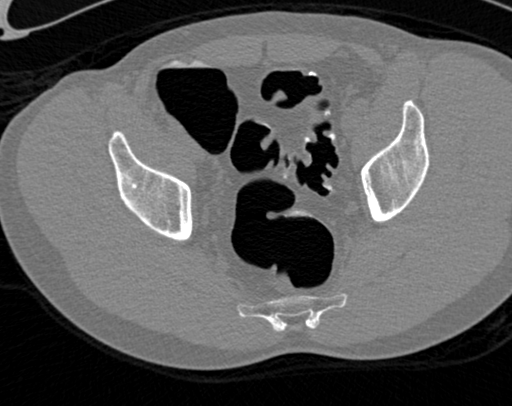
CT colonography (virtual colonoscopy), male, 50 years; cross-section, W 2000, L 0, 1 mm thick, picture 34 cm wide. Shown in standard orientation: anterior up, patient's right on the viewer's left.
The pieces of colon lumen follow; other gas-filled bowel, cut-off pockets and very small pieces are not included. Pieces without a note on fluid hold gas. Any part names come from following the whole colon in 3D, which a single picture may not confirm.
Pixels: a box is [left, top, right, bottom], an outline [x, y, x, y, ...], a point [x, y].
Position: prone (lying on the front), as the fluid layers on the front side.
The slice lies about 11 cm below the top of the iliac crests. 5 separate pieces of colon lumen.
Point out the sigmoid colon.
Near the midline, [231, 121, 278, 171], 2.0 cm wide; near the midline, outline [281, 68, 295, 69, 303, 77, 306, 72, 315, 72, 316, 83, 320, 86, 320, 90, 314, 94, 305, 95, 300, 101, 289, 107, 277, 104, 288, 99, 288, 96, 281, 88, 274, 91, 269, 99, 265, 99, 261, 92, 264, 80, 269, 74], 1.8 cm wide, fluid fills about 5%, tagged (510 HU), up to 5 mm deep, fluid at [304, 71, 316, 77]; on the patient's left, outline [323, 123, 329, 124, 329, 127, 323, 129, 321, 134, 329, 139, 337, 158, 335, 167, 329, 162, 326, 162, 324, 165, 330, 172, 329, 176, 324, 172, 319, 175, 322, 180, 321, 186, 327, 190, 327, 193, 324, 195, 311, 188, 305, 181, 301, 183, 297, 174, 298, 162, 300, 161, 305, 168, 311, 165, 313, 161, 312, 154, 306, 147, 308, 143, 317, 143, 318, 137, 315, 128], 1.4 cm wide, gas, with bright residue at its wall.
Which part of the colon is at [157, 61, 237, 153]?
Cecum, 4.1 cm wide, about 5% fluid, tagged bright, near 300 HU, up to 5 mm deep, fluid at [162, 61, 216, 68].
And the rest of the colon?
Upper rectum or lowest sigmoid colon, near the midline, outline [261, 181, 282, 185, 293, 195, 290, 206, 266, 211, 268, 220, 309, 218, 330, 234, 331, 265, 321, 283, 295, 286, 285, 269, 278, 271, 275, 262, 262, 267, 236, 252, 232, 231, 238, 193, 243, 187], 3.8 cm wide.